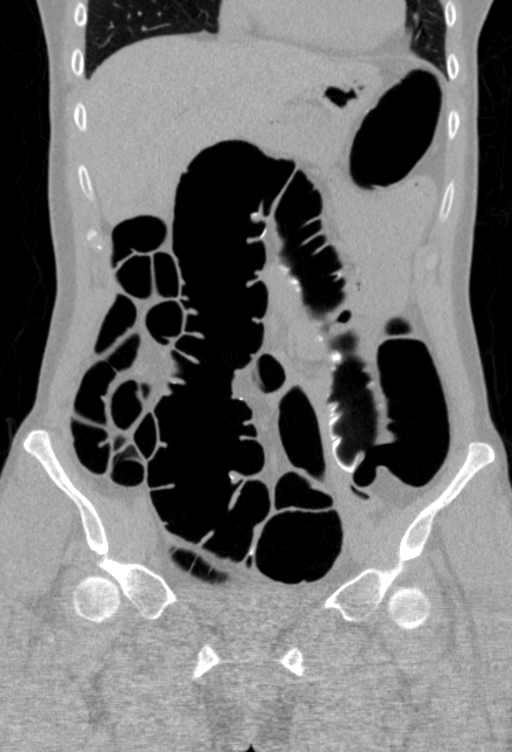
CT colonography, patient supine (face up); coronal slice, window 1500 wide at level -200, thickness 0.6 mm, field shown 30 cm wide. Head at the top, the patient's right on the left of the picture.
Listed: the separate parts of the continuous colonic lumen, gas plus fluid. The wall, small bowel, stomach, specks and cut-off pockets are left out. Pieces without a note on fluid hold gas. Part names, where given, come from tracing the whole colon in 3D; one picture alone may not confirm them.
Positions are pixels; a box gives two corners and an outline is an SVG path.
Colon lumen: 6 pieces.
1. Right colic (hepatic) flexure running into the ascending colon, on the patient's right: outline M225 141L246 142L266 158L293 164L267 214L263 199L249 214L252 223H263L261 232L245 238L248 245L261 242L264 261L244 285L261 282L266 304L261 317L250 318L261 323V340L248 361L232 371L230 399L250 410L241 424L251 425L255 435L237 437L257 442L263 462L254 473L228 471L231 485L240 481L226 509H233L248 481H257L266 489L268 510L252 526L238 561L204 546L214 529L197 541L168 529L151 492L176 485L148 483L149 462L168 446L161 440L156 407L173 393L171 384L187 383L178 376L173 352L200 363L176 342L183 336L205 339L199 330H186L188 315L199 312L181 300L190 299L182 293L186 281L173 248L177 189L193 160Z; 4.5 cm wide.
2. Ascending colon near the cecum, on the patient's left: x1=256 y1=511 x2=341 y2=583; 4.0 cm wide.
3. Transverse colon near the right colic (hepatic) flexure, on the patient's left: outline M297 171L304 175L320 199L319 213L300 226L318 221L319 228L299 246L323 237L311 255L330 247L339 266L329 274L334 275L333 282L342 279L340 299L322 310L306 302L301 279L293 272L294 266L285 252L286 238L276 218L278 205Z; 2.1 cm wide.
4. Transverse colon, on the patient's left: x1=329 y1=340 x2=448 y2=485; 3.2 cm wide; gas-filled; some tagged residue lies along the wall.
5. Left colic (splenic) flexure running into the transverse colon, on the patient's left: x1=351 y1=71 x2=440 y2=185; 3.9 cm wide.
6. Transverse colon, on the patient's left: x1=389 y1=323 x2=406 y2=333; 0.6 cm wide.